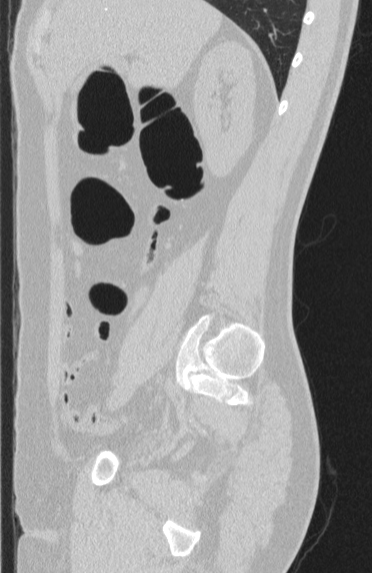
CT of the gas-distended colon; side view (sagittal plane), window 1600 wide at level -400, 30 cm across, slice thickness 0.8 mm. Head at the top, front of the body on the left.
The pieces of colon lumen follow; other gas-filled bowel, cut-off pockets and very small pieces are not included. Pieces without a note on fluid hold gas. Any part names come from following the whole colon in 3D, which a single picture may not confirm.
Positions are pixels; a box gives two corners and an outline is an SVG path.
Patient prone (lying on the front): fluid settles along the front wall.
The plane lies 6 cm right of the midline. 5 separate pieces of colon lumen.
1. Transverse colon near the hepatic flexure: x1=69 y1=72 x2=133 y2=157; 4.7 cm wide; 10% of it is fluid, not tagged, about -20 HU, fluid at x1=69 y1=98 x2=84 y2=144.
2. Transverse colon: x1=71 y1=178 x2=133 y2=244; 4.4 cm wide.
3. Cecum near the ascending colon: x1=90 y1=284 x2=125 y2=313; 2.2 cm wide.
4. Hepatic flexure: x1=139 y1=88 x2=158 y2=103; 0.9 cm wide.
5. Ascending colon near the hepatic flexure: x1=140 y1=93 x2=202 y2=198; 4.4 cm wide.